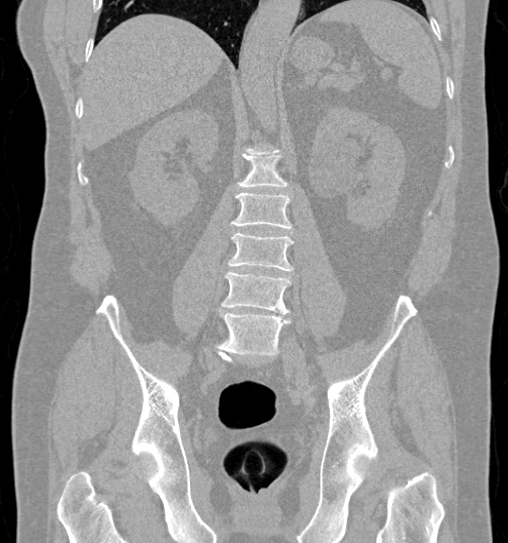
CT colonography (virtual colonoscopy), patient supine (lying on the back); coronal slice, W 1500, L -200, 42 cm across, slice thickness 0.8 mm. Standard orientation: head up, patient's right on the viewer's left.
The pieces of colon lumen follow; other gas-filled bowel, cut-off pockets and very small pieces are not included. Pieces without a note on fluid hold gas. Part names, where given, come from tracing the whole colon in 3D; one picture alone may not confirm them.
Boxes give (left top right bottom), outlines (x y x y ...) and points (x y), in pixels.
The open lumen of the colon shows in 4 places.
Upper rectum or lowest sigmoid colon, near the midline, at (219 382 274 428): 3.7 cm wide. Rectum, near the midline, at outline (238 446 250 446 251 448 244 453 244 457 240 462 241 464 237 471 230 475 226 470 225 460 228 454): 1.3 cm wide. Rectum, near the midline, at (236 477 248 490): 0.5 cm wide. Rectum, near the midline, at outline (258 445 273 446 277 448 283 453 285 462 277 476 269 484 261 486 256 491 254 485 249 479 250 473 246 467 246 459 249 453 253 451 259 458 260 469 254 474 258 475 260 478 264 477 263 474 269 474 271 469 275 466 272 462 270 463 272 462 265 452 260 451 262 448 256 446): 1.2 cm wide.